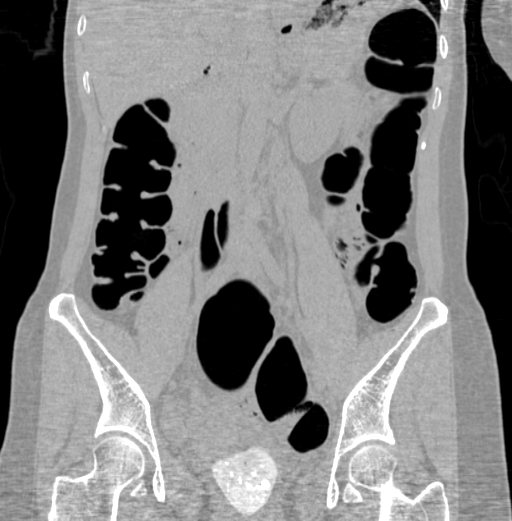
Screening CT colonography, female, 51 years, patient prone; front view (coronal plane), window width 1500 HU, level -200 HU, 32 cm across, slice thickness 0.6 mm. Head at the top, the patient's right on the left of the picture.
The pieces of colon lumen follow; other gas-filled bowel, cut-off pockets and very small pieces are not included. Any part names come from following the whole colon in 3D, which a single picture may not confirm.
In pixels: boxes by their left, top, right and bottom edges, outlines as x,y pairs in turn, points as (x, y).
The open lumen of the colon shows in 8 places.
1. Hepatic flexure running into the ascending colon, on the patient's right: outline (135,105,164,129,174,150,171,165,154,158,147,163,170,173,165,190,142,190,139,197,165,195,171,210,162,224,138,220,143,230,162,230,163,247,151,259,137,250,129,253,143,270,123,277,141,275,145,282,105,309,92,289,113,279,96,276,92,256,108,247,96,243,100,221,119,218,115,210,101,210,104,189,122,188,104,183,105,168,113,148,128,147,113,137); 2.5 cm wide; gas-filled, no fluid.
2. Hepatic flexure, on the patient's right: (l=146, t=100, r=168, b=121); 0.9 cm wide; gas-filled, no fluid.
3. Upper rectum or lowest sigmoid colon, near the midline: (l=197, t=280, r=273, b=388); 4.5 cm wide; gas only.
4. Sigmoid colon, near the midline: outline (284,337,291,342,306,383,304,396,298,404,311,402,321,407,327,417,325,438,305,451,296,450,288,439,310,408,293,407,269,420,256,393,261,366,278,339); 3.1 cm wide; gas only.
5. Descending colon, on the patient's left: (l=322, t=147, r=361, b=192); 1.9 cm wide; gas only.
6. Descending colon near the sigmoid colon, on the patient's left: outline (391,242,400,243,404,247,416,282,408,291,413,293,410,304,393,318,381,322,370,315,366,304,371,289,378,286,374,279,380,272,380,266,376,263,370,265,367,283,359,282,356,274,359,265,373,247,377,250,372,258,379,259,386,244); 2.2 cm wide; no fluid.
7. Transverse colon, on the patient's left: outline (405,99,425,102,416,111,419,127,414,129,417,136,414,159,407,173,410,201,399,227,390,236,379,237,368,231,362,220,363,212,370,211,364,204,363,188,374,165,372,140,379,125); 2.9 cm wide; gas only.
8. Descending colon running into the left colic (splenic) flexure, on the patient's left: (l=366, t=9, r=435, b=92); 3.1 cm wide; filled with gas.